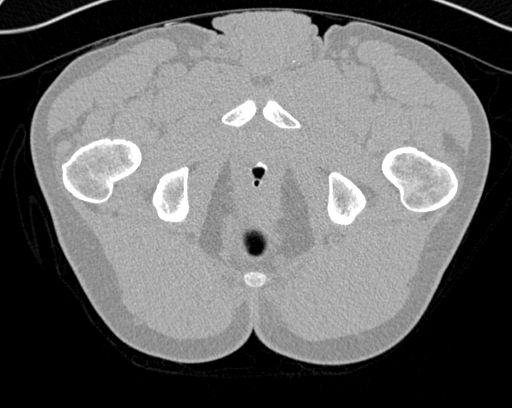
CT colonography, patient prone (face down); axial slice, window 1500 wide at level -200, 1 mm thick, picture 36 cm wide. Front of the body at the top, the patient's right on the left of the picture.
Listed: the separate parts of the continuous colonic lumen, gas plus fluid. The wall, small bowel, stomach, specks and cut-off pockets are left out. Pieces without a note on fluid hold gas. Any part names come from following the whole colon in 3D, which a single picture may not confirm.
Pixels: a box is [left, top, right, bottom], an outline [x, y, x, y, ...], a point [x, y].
Height: about 17 cm below the top of the iliac crests. Colon lumen: one piece.
1. Rectum, near the midline: [247, 236, 262, 254]; 0.9 cm wide.